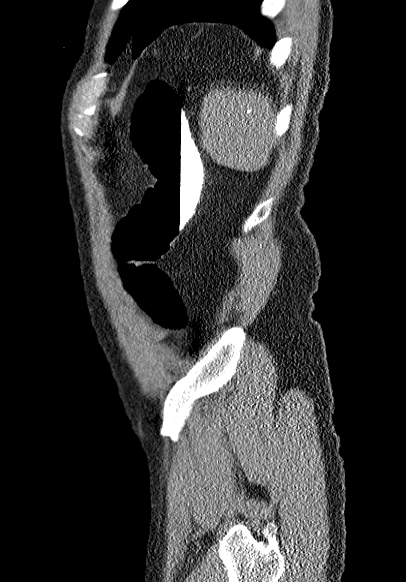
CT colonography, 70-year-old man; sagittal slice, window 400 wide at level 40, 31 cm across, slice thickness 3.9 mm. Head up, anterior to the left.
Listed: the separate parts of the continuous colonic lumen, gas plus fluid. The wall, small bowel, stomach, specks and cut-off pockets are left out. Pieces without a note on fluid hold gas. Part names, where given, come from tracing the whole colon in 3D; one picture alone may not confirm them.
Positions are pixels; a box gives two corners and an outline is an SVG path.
The fluid lies against the posterior wall of the bowel, so the patient is supine (face up).
The plane lies 14 cm left of the midline. 2 separate pieces of colon lumen.
| Part | Place | Width | Content |
| --- | --- | --- | --- |
| descending colon near the splenic flexure | outline M158 83L175 96L177 107L183 112L201 163L202 182L192 213L163 252L150 260H122L115 240L119 224L143 204L148 190L154 189L160 180L137 149L133 135L138 102L152 84Z | 4.2 cm | 20% of it is fluid, contrast-tagged, about 1080 HU, up to 21 mm deep, fluid at x1=177 y1=110 x2=203 y2=230 |
| descending colon | outline M128 266H131L126 270L127 272L143 266L153 267L167 278L179 299L182 310L180 324L171 326L159 322L140 303L125 282L123 268Z | 2.7 cm | gas |